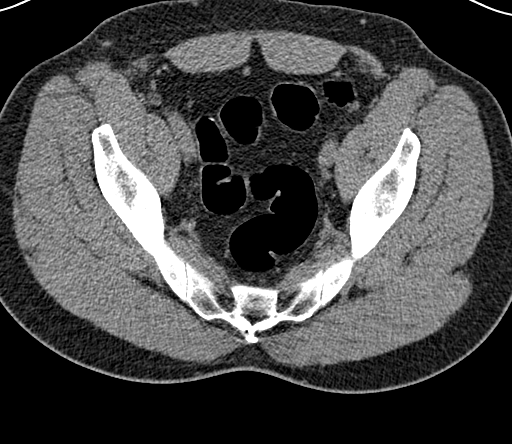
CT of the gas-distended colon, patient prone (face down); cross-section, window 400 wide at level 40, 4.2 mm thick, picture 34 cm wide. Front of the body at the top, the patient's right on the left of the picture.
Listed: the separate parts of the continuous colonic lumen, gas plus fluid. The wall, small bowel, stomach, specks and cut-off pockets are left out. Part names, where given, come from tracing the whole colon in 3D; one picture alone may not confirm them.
In pixels: boxes by their left, top, right and bottom edges, outlines as x,y pairs in turn, points as (x, y).
The slice lies about 11 cm below the top of the iliac crests. 6 separate pieces of colon lumen.
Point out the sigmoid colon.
On the patient's right, (l=198, t=121, r=224, b=159), 1.5 cm wide, gas-filled, no fluid; near the midline, (l=203, t=167, r=244, b=211), 1.8 cm wide, gas-filled, no fluid; near the midline, (l=221, t=99, r=260, b=141), 2.1 cm wide, gas only; sigmoid colon near the rectum, near the midline, outline (274,167,296,169,306,175,312,185,315,216,295,247,283,252,269,247,266,253,270,263,250,266,235,256,231,240,249,221,276,215,272,206,282,196,281,188,277,187,270,195,257,195,254,187,255,181), 2.7 cm wide, gas only; on the patient's left, (l=273, t=86, r=317, b=128), 2.5 cm wide, gas-filled, no fluid; on the patient's left, (l=329, t=84, r=350, b=103), 1.1 cm wide, gas only.